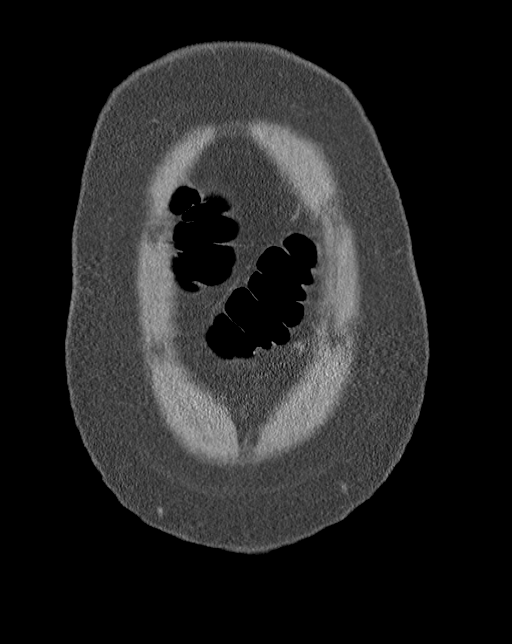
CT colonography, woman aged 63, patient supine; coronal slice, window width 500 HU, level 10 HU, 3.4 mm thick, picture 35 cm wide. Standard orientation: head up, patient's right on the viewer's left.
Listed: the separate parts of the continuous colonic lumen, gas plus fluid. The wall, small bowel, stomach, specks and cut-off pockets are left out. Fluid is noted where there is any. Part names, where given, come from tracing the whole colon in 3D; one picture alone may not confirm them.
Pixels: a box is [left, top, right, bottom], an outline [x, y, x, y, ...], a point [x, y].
Colon lumen: 3 pieces.
| Part | Side | Place | Width |
| --- | --- | --- | --- |
| colonic loop | on the patient's right | outline [182, 190, 196, 193, 199, 199, 196, 203, 192, 199, 190, 204, 185, 209, 181, 211, 175, 211, 174, 205, 180, 191] | 1.0 cm |
| colonic loop | on the patient's right | [176, 205, 231, 281] | 2.5 cm |
| colonic loop | near the midline | outline [293, 237, 304, 238, 313, 251, 306, 266, 308, 280, 298, 285, 303, 294, 293, 300, 301, 307, 298, 320, 291, 325, 280, 321, 286, 331, 285, 340, 270, 339, 266, 346, 254, 344, 246, 353, 228, 353, 214, 346, 209, 338, 221, 316, 244, 336, 248, 335, 227, 312, 227, 303, 235, 290, 241, 288, 260, 304, 249, 286, 255, 273, 263, 278, 266, 275, 258, 262, 273, 247, 295, 260, 286, 245] | 2.6 cm |